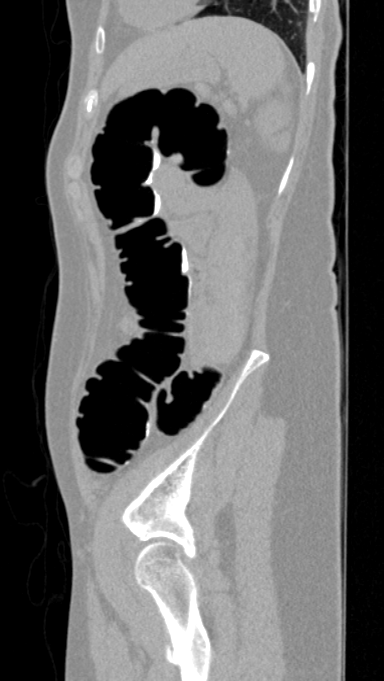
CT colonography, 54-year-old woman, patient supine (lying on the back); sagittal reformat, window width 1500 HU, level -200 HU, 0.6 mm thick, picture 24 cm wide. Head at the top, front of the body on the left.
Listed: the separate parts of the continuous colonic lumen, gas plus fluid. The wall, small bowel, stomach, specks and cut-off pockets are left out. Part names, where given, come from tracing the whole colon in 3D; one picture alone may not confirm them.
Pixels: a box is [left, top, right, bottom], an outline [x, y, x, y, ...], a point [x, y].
The plane lies 9 cm left of the midline. Colon lumen: 3 pieces.
Colonic loop at outline [155, 218, 165, 232, 154, 239, 169, 237, 163, 248, 177, 243, 185, 249, 187, 270, 180, 274, 191, 280, 189, 305, 180, 310, 183, 318, 173, 320, 183, 328, 163, 332, 183, 339, 182, 352, 176, 354, 176, 369, 159, 383, 134, 370, 153, 387, 148, 401, 135, 398, 147, 412, 144, 436, 137, 448, 125, 450, 130, 457, 122, 463, 94, 457, 114, 468, 97, 471, 86, 462, 90, 457, 77, 424, 84, 415, 81, 401, 90, 393, 87, 381, 103, 378, 100, 364, 120, 362, 123, 346, 157, 331, 140, 325, 144, 317, 130, 303, 125, 287, 133, 281, 121, 270, 128, 258, 120, 257, 123, 249, 115, 237]: 3.8 cm wide, under 5% fluid, tagged bright, near 1200 HU, up to 5 mm deep, fluid at [180, 248, 187, 271] and [187, 279, 191, 297]. Colonic loop at outline [175, 88, 192, 93, 195, 108, 206, 104, 217, 114, 215, 127, 224, 130, 225, 148, 229, 152, 222, 162, 222, 175, 210, 184, 195, 182, 193, 175, 202, 169, 182, 169, 184, 157, 179, 151, 164, 155, 158, 146, 159, 127, 153, 125, 150, 139, 144, 139, 142, 144, 156, 150, 159, 162, 151, 181, 140, 183, 152, 192, 152, 213, 135, 216, 112, 229, 113, 221, 105, 217, 95, 195, 96, 189, 102, 187, 92, 181, 96, 137, 105, 133, 108, 115, 121, 101, 147, 90, 165, 95]: 3.4 cm wide, a little fluid, contrast-tagged, about 910 HU, fluid at [145, 149, 159, 182]. Colonic loop at outline [182, 371, 186, 372, 191, 380, 195, 376, 194, 372, 202, 374, 204, 371, 212, 371, 218, 374, 218, 380, 211, 388, 207, 399, 201, 403, 192, 421, 180, 427, 175, 434, 166, 434, 157, 422, 158, 396, 163, 389, 164, 402, 168, 405, 174, 400, 171, 392, 172, 383]: 1.9 cm wide, no fluid.